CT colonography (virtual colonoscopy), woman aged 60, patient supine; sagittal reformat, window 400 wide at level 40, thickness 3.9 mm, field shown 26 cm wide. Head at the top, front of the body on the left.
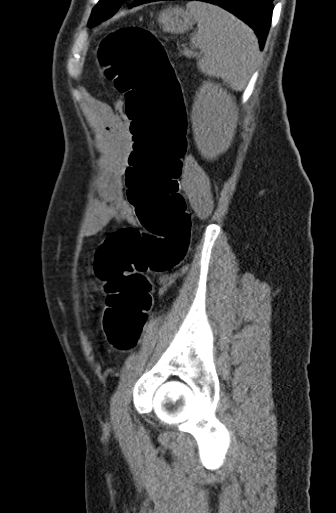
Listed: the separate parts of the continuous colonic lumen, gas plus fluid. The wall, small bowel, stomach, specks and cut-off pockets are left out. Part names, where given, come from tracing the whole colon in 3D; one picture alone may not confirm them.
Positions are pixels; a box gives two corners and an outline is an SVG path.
The plane lies 8 cm left of the midline. Colon lumen: one piece.
1. Stretch from the sigmoid-descending junction to the splenic flexure: outline M128 29H140L159 44L179 87L185 150L176 159L178 176L169 177L177 189L165 195L180 196L189 229L182 256L170 266L138 269L132 261L131 269L121 271L124 277L141 276L150 298L148 307L139 309L146 316L134 343L125 347L111 342L104 327L106 310L114 308L107 298L122 292L106 290L110 280L96 272V252L122 229L136 230L141 240L143 234L167 239L142 223L129 200L126 171L135 167L131 154L140 151L126 109L125 94L134 88H118L120 74L109 77L113 65L99 56L103 40Z; 4.2 cm wide; filled with gas.